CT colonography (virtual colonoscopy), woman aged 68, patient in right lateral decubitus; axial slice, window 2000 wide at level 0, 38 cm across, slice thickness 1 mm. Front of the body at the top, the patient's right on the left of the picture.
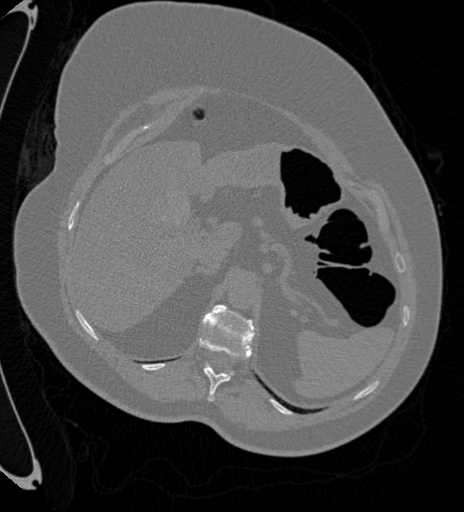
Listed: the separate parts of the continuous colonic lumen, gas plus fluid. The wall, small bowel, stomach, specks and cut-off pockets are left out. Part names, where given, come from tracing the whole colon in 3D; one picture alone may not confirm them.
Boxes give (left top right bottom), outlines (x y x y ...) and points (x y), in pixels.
Level: about 13 cm above the top of the iliac crests. Colon lumen: 2 pieces.
1. Splenic flexure, on the patient's left: outline (341 209 350 211 363 224 366 241 361 242 358 247 362 249 369 246 371 253 366 262 354 265 322 259 319 256 320 253 330 254 331 252 327 248 321 248 316 242 306 239 310 235 316 239 322 227 330 221 329 217); 3.1 cm wide; gas-filled, no fluid.
2. Descending colon running into the splenic flexure, on the patient's left: outline (332 267 349 270 365 268 369 276 375 273 390 283 394 289 393 300 377 323 365 326 353 319 332 291 317 277 319 269); 3.7 cm wide; gas only.